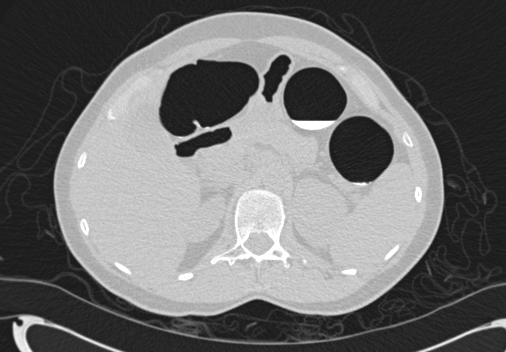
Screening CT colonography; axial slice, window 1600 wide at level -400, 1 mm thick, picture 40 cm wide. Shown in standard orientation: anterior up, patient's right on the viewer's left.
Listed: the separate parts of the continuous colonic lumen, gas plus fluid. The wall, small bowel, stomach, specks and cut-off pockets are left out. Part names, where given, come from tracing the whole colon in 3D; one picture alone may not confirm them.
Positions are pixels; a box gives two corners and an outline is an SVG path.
Patient supine (lying on the back): fluid settles along the back wall.
Level: about 12 cm above the top of the iliac crests. The open lumen of the colon shows in 3 places.
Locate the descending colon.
On the patient's left, x1=330 y1=117 x2=392 y2=181, 4.7 cm wide, gas-filled; some tagged residue lies along the wall.
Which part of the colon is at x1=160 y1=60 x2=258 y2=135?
Hepatic flexure, 4.8 cm wide, filled with gas.
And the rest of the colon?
Transverse colon, on the patient's left, x1=284 y1=68 x2=346 y2=129, 4.6 cm wide, 10% of it is fluid, tagged bright, near 990 HU, up to 9 mm deep, fluid at x1=292 y1=119 x2=332 y2=129.
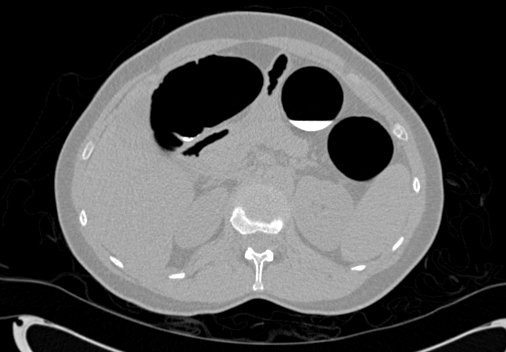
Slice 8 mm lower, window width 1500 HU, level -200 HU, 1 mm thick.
3 separate pieces of colon lumen.
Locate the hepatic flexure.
On the patient's right, outline M212 55L240 58L253 64L262 76L260 90L242 109L212 126H203L193 136L172 131L180 145L172 149L161 146L151 125L154 91L169 72L190 62L197 65L200 59Z, 5.0 cm wide, gas-filled; some tagged residue lies along the wall.
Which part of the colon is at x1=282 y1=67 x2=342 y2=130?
Transverse colon, 4.6 cm wide, fluid fills about 10%, tagged (1060 HU), up to 9 mm deep, fluid at x1=290 y1=119 x2=330 y2=130.
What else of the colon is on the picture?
Descending colon, on the patient's left, x1=328 y1=117 x2=392 y2=180, 4.7 cm wide, gas-filled, no fluid.
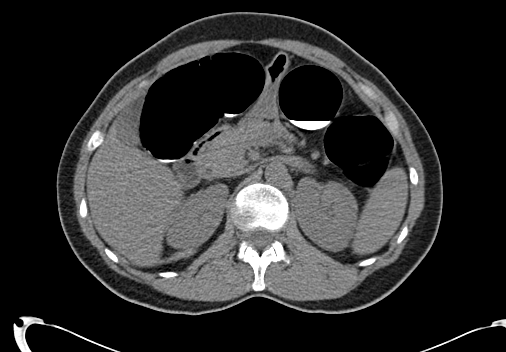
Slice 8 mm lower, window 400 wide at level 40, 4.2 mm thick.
4 separate pieces of colon lumen.
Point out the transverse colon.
On the patient's left, x1=280 y1=66 x2=341 y2=128, 4.6 cm wide, about 10% fluid, tagged bright, near 1110 HU, up to 8 mm deep, fluid at x1=290 y1=119 x2=328 y2=128.
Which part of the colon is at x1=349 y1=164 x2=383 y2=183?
Descending colon, 1.2 cm wide, gas-filled, no fluid.
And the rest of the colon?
Hepatic flexure, on the patient's right, outline M218 54L253 59L263 73L260 91L238 112L220 109L215 122L195 137L181 155L156 156L145 145L142 133L150 89L180 67L196 62L200 68L201 60L207 57L214 69Z, 5.2 cm wide, gas-filled; some tagged residue lies along the wall.
Descending colon, on the patient's left, x1=325 y1=117 x2=391 y2=163, 3.4 cm wide, gas only.